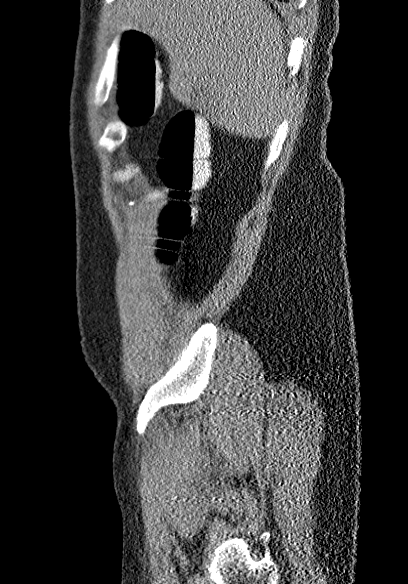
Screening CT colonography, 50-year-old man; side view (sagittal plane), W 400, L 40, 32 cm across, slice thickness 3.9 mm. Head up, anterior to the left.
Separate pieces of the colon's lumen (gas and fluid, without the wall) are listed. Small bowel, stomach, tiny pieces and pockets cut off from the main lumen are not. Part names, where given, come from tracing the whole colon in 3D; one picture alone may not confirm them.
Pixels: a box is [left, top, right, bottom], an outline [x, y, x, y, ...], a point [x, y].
The fluid lies against the back wall of the bowel, so the patient is supine.
The plane lies 14 cm right of the midline. The open lumen of the colon shows in 3 places.
Colonic loop at [120, 32, 163, 122]: 3.3 cm wide, about 15% fluid, near 140 HU, up to 9 mm deep, fluid at [152, 59, 163, 112]. Colonic loop at [159, 113, 213, 189]: 3.1 cm wide, 40% of it is fluid, near 190 HU, up to 19 mm deep, fluid at [190, 115, 213, 188]. Colonic loop at [164, 203, 198, 237]: 1.8 cm wide, 20% of it is fluid, near 110 HU, up to 9 mm deep, fluid at [188, 206, 198, 226].